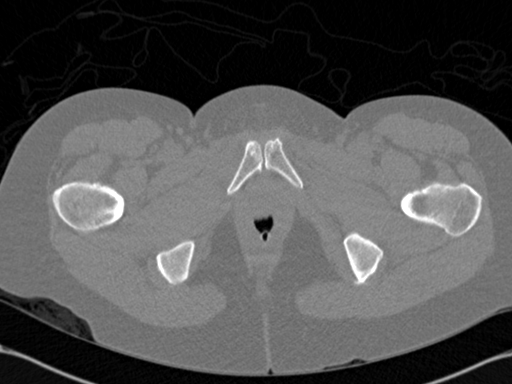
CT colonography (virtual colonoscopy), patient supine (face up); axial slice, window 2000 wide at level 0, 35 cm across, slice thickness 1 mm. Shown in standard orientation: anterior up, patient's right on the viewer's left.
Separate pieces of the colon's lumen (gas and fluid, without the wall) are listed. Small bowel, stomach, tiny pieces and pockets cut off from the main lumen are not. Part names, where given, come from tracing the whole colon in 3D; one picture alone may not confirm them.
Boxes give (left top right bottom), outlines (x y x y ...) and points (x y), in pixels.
Height: about 18 cm below the iliac crests. One piece of colon lumen.
1. Rectum, near the midline: (255 218 271 231); 0.7 cm wide; filled with gas.